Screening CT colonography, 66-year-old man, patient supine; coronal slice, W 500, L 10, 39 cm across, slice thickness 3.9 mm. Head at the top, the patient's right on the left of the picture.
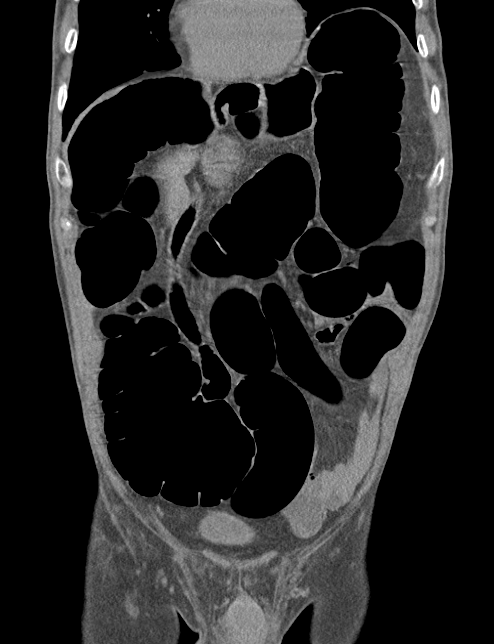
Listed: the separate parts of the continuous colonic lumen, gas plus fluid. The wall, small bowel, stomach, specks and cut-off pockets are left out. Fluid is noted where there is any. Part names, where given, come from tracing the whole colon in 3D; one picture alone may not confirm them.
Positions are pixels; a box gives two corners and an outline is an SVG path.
9 separate pieces of colon lumen.
| Part | Side | Place | Width |
| --- | --- | --- | --- |
| colonic loop | on the patient's right | outline M171 78L192 83L206 106L203 136L174 142L166 137L163 143L147 148L136 161L127 156L132 167L114 201L101 210L78 208L73 202L75 179L69 147L82 122L96 106L129 86Z | 5.0 cm |
| colonic loop | on the patient's right | x1=76 y1=212 x2=155 y2=306 | 4.8 cm |
| colonic loop | on the patient's right | x1=100 y1=316 x2=253 y2=505 | 6.8 cm |
| colonic loop | on the patient's right | x1=126 y1=180 x2=155 y2=213 | 2.1 cm |
| colonic loop | near the midline | outline M289 155L300 158L309 168L313 212L285 256L279 259L273 255L274 267L260 275L202 270L195 263L194 253L205 233L225 258L231 257L210 230L213 219L223 208L233 205L237 192L260 171Z | 5.8 cm |
| colonic loop | near the midline | x1=212 y1=292 x2=273 y2=372 | 4.2 cm |
| colonic loop | near the midline | x1=234 y1=374 x2=312 y2=516 | 4.3 cm |
| colonic loop | on the patient's left | x1=308 y1=10 x2=402 y2=246 | 6.1 cm |
| colonic loop | on the patient's left | x1=361 y1=243 x2=423 y2=307 | 3.0 cm |